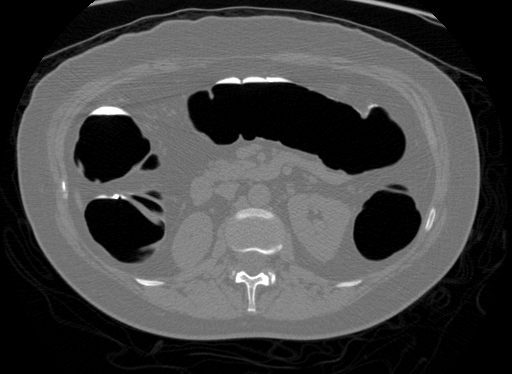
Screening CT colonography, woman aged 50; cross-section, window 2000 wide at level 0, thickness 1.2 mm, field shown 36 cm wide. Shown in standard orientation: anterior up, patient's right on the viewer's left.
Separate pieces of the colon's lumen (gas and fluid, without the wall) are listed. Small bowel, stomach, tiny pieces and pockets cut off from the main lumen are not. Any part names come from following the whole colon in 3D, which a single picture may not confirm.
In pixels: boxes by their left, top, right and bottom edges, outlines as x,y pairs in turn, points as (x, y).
Position: prone, as the fluid layers on the anterior side.
Height: about 11 cm above the iliac crests. The open lumen of the colon shows in 6 places.
1. Transverse colon near the hepatic flexure, on the patient's right: (l=74, t=107, r=149, b=181); 4.4 cm wide; fluid fills about 5%, tagged bright, near 1810 HU, up to 7 mm deep, fluid at (l=91, t=107, r=126, b=116).
2. Ascending colon near the hepatic flexure, on the patient's right: outline (115,194,123,196,145,218,163,229,159,239,138,248,140,252,146,252,137,255,138,259,134,261,119,260,112,255,93,237,85,217,88,204,96,196); 3.6 cm wide; about 5% fluid, contrast-tagged, about 620 HU, up to 4 mm deep, fluid at (l=94, t=194, r=124, b=199).
3. Hepatic flexure, on the patient's right: (l=133, t=196, r=160, b=210); 0.6 cm wide; no fluid.
4. Hepatic flexure, on the patient's right: (l=143, t=155, r=156, b=168); 0.8 cm wide; gas-filled, no fluid.
5. Transverse colon, across the midline: outline (231,77,287,79,291,84,350,106,362,119,374,108,380,108,400,129,404,149,392,163,348,173,328,166,316,153,291,147,278,139,257,135,245,139,239,133,230,143,216,143,195,126,188,101,202,91,212,100,217,82); 4.4 cm wide; a little fluid, contrast-tagged, about 1030 HU, up to 6 mm deep, fluid at (l=218, t=77, r=289, b=84).
6. Descending colon, on the patient's left: (l=354, t=191, r=420, b=259); 4.0 cm wide; filled with gas.